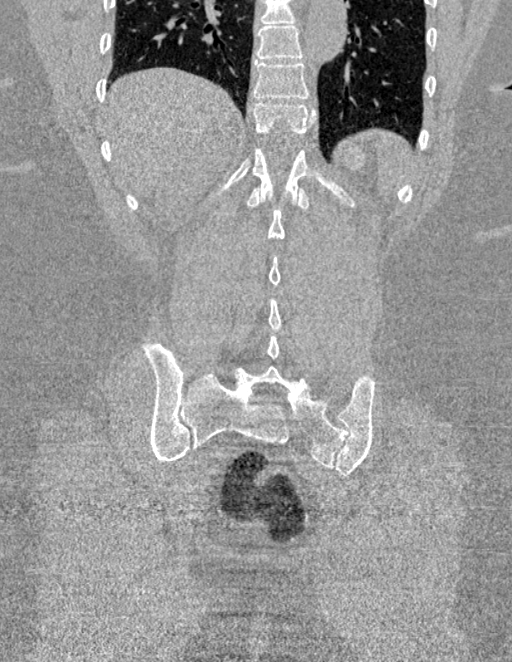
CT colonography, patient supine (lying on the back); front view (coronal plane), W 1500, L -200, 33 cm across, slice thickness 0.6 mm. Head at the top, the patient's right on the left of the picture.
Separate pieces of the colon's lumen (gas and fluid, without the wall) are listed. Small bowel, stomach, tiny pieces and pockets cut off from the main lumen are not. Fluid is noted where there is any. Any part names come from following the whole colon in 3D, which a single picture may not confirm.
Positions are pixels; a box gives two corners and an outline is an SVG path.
Colon lumen: one piece.
Colonic loop, near the midline, at x1=220 y1=480 x2=306 y2=537: 2.8 cm wide, both gas and fluid.